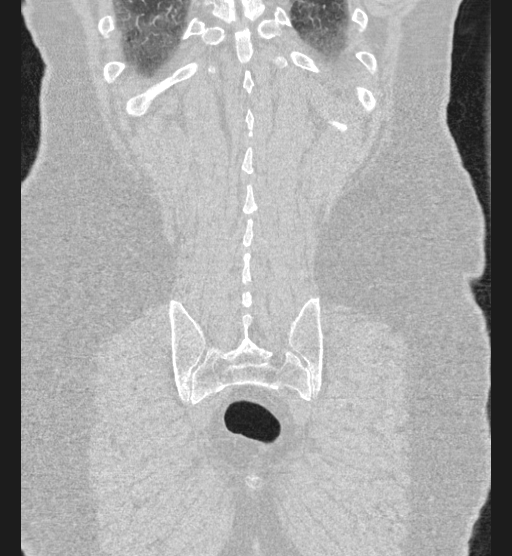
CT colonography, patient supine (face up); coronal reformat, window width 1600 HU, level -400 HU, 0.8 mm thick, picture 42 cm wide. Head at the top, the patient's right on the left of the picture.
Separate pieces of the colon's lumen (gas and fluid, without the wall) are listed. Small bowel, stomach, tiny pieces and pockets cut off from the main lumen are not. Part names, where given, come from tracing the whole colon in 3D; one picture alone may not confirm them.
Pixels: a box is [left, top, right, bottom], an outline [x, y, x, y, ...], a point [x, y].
One piece of colon lumen.
Rectum near the sigmoid colon, near the midline, at [225, 402, 279, 441]: 2.6 cm wide, gas only.